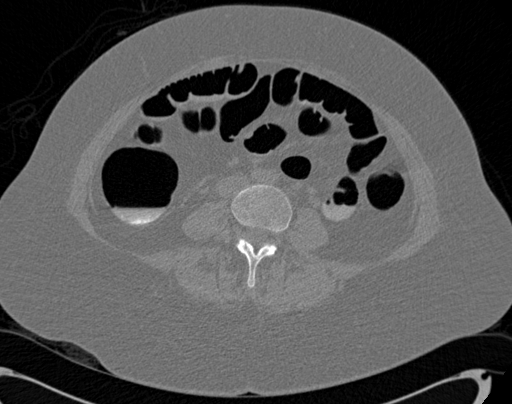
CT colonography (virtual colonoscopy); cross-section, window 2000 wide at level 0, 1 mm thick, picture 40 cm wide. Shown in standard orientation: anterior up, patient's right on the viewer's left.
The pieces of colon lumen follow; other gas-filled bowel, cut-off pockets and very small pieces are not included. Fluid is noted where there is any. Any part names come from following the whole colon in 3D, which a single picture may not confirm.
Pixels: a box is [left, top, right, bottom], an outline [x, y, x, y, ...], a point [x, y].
Position: supine (face up), as the fluid layers on the posterior side.
Level: about 2 cm above the iliac crests. Colon lumen: 4 pieces.
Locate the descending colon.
On the patient's left, [367, 175, 403, 208], 2.4 cm wide.
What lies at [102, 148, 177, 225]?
Ascending colon, 5.3 cm wide, 15% of it is fluid, tagged (270 HU), up to 16 mm deep, fluid at [112, 205, 165, 225].
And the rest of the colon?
Cecum, on the patient's right, [183, 113, 199, 131], 1.1 cm wide.
Cecum, on the patient's right, [201, 108, 214, 129], 1.1 cm wide.